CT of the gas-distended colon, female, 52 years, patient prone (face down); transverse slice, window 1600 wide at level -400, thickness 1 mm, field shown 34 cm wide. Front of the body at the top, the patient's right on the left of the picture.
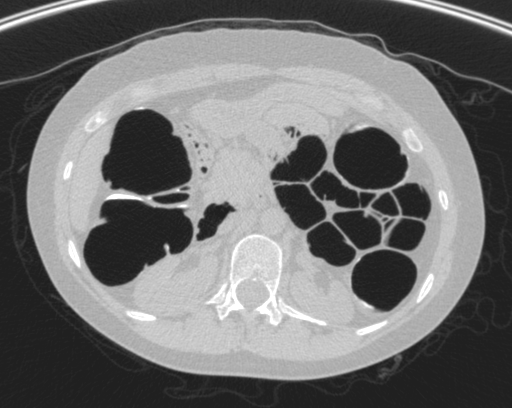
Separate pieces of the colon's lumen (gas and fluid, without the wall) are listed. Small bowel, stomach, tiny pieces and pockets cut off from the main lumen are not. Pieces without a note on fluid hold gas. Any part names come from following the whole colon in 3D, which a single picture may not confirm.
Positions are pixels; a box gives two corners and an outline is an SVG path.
The slice lies about 11 cm above the iliac crests. Colon lumen: 5 pieces.
Hepatic flexure running into the ascending colon, on the patient's right, at outline M113 194L135 196L152 208L180 209L192 231L182 250L171 252L165 242L163 256L150 264L145 262L131 279L111 285L93 274L84 249L91 231L108 222L101 210Z: 4.0 cm wide, under 5% fluid, contrast-tagged, about 720 HU, up to 5 mm deep, fluid at x1=107 y1=194 x2=137 y2=200. Transverse colon near the hepatic flexure, on the patient's right, at x1=102 y1=110 x2=190 y2=194: 4.6 cm wide. Hepatic flexure, on the patient's right, at x1=154 y1=194 x2=187 y2=202: 0.5 cm wide. Transverse colon near the left colic (splenic) flexure, on the patient's left, at x1=334 y1=128 x2=406 y2=188: 3.8 cm wide. Descending colon, on the patient's left, at x1=352 y1=250 x2=415 y2=310: 3.6 cm wide.
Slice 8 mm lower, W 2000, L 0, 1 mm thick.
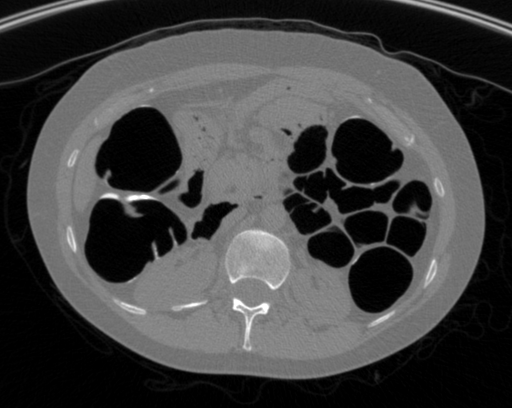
The open lumen of the colon shows in 4 places.
Ascending colon near the hepatic flexure, on the patient's right, at outline M108 193L121 197L150 196L178 219L185 238L179 243L169 226L168 250L160 255L154 239L150 243L152 259L139 272L122 281L106 279L89 263L85 245L92 212L101 196Z: 4.2 cm wide, about 5% fluid, tagged (770 HU), up to 7 mm deep, fluid at x1=101 y1=193 x2=152 y2=202. Transverse colon near the hepatic flexure, on the patient's right, at x1=96 y1=108 x2=180 y2=191: 4.7 cm wide. Transverse colon near the left colic (splenic) flexure, on the patient's left, at x1=332 y1=120 x2=402 y2=182: 3.6 cm wide. Descending colon, on the patient's left, at x1=349 y1=247 x2=411 y2=311: 3.6 cm wide.
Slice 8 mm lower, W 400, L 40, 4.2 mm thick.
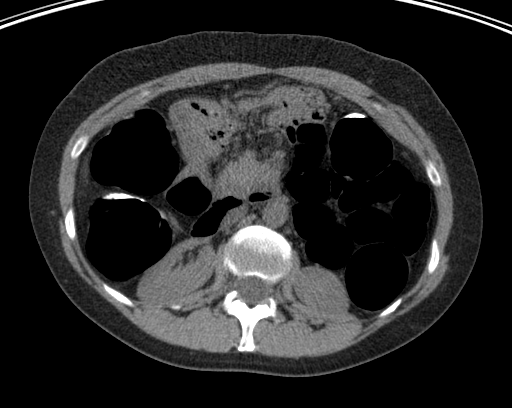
4 separate pieces of colon lumen.
Ascending colon near the hepatic flexure, on the patient's right, at outline M114 194L129 195L151 208L157 216L154 234L158 236L165 231L169 240L163 253L144 268L128 273L116 270L110 275L96 263L89 247L93 226L125 206L121 198H113Z: 3.9 cm wide, a little fluid, tagged (550 HU), up to 5 mm deep, fluid at x1=113 y1=194 x2=133 y2=200. Transverse colon near the hepatic flexure, on the patient's right, at x1=92 y1=115 x2=175 y2=192: 4.1 cm wide. Transverse colon, on the patient's left, at x1=331 y1=119 x2=390 y2=177: 3.4 cm wide, gas, with bright residue at its wall. Descending colon, on the patient's left, at x1=347 y1=245 x2=406 y2=308: 3.7 cm wide.